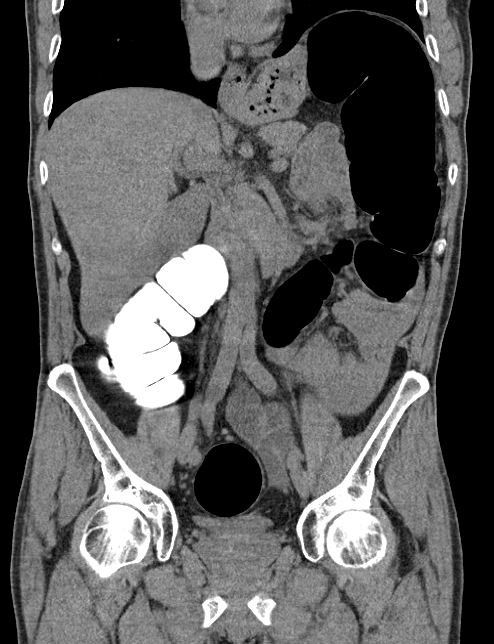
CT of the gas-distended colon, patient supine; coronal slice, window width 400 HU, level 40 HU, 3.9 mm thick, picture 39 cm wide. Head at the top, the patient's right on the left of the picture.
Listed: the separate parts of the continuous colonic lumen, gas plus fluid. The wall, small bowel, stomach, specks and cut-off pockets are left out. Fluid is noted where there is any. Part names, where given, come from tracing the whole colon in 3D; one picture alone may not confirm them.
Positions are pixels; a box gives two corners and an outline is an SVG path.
7 separate pieces of colon lumen.
1. Loop of colon, on the patient's right: x1=100 y1=358 x2=109 y2=373; 0.6 cm wide; fluid-filled, almost no gas, tagged (520 HU).
2. Loop of colon, on the patient's right: outline M199 246L209 247L222 257L227 273L225 289L203 313L191 317L193 325L187 333L166 335L179 354L173 374L181 392L162 403H140L134 393L124 390L113 373L108 330L132 298L145 286L157 283V274L165 264Z; 4.8 cm wide; fluid-filled, almost no gas, contrast-tagged, about 810 HU.
3. Loop of colon, near the midline: x1=195 y1=445 x2=260 y2=514; 4.8 cm wide.
4. Loop of colon, on the patient's left: outline M313 262L321 263L330 274L327 292L314 315L290 339L283 343L270 341L264 325L272 299L292 277Z; 3.4 cm wide.
5. Loop of colon, on the patient's left: x1=309 y1=12 x2=438 y2=252; 6.9 cm wide.
6. Loop of colon, on the patient's left: x1=337 y1=244 x2=350 y2=260; 0.9 cm wide.
7. Loop of colon, on the patient's left: x1=355 y1=243 x2=416 y2=299; 3.5 cm wide.